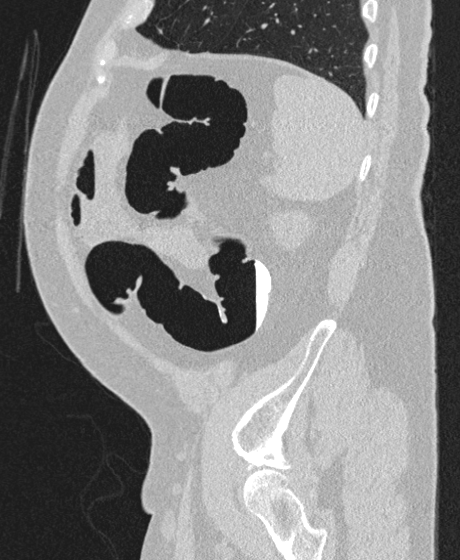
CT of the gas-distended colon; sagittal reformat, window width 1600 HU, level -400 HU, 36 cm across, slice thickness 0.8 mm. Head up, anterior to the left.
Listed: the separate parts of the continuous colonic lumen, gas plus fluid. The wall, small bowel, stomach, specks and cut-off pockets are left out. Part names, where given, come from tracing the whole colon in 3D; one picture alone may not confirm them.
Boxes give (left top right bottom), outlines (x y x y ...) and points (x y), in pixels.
The fluid lies against the posterior wall of the bowel, so the patient is supine (face up).
The plane lies 11 cm left of the midline. 3 separate pieces of colon lumen.
| Part | Place | Width | Content |
| --- | --- | --- | --- |
| stretch from the sigmoid colon to the descending colon | outline (226 240 242 245 243 264 259 261 265 266 270 291 259 326 244 339 216 349 186 345 152 319 138 298 141 274 133 289 125 289 127 297 117 296 113 300 112 304 121 306 119 312 114 312 93 292 86 271 87 258 98 245 121 242 143 246 171 270 178 290 187 286 215 304 221 323 226 324 226 308 221 302 225 298 215 286 220 274 212 272 209 264) | 3.9 cm | fluid fills about 5%, tagged (1070 HU), up to 14 mm deep, fluid at (253 261 270 328) |
| descending colon | outline (171 76 207 76 224 82 243 97 246 119 238 145 226 162 187 174 182 174 178 166 169 167 175 178 165 183 165 190 174 188 184 193 184 205 174 216 158 217 159 209 140 212 126 195 127 166 136 139 152 129 161 135 162 128 172 122 209 126 211 119 174 118 163 110) | 3.6 cm | gas only |
| descending colon near the splenic flexure | (147 79 161 106) | 0.9 cm | filled with gas |